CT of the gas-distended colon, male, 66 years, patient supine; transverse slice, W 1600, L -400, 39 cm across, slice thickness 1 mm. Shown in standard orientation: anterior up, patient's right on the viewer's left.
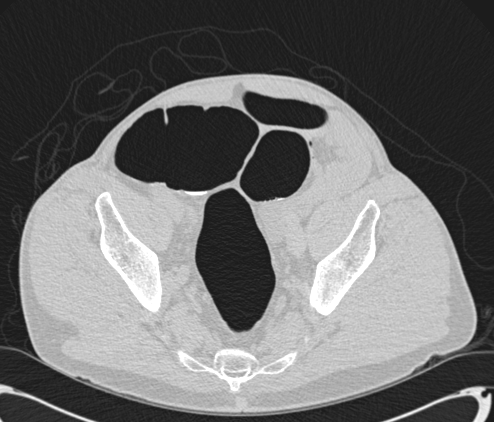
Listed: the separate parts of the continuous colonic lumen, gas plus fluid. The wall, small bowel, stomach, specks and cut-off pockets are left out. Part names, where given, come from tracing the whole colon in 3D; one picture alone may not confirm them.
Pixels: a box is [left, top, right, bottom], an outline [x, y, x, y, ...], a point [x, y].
The slice lies about 10 cm below the top of the iliac crests. Colon lumen: 3 pieces.
Loop of colon, on the patient's right, at [115, 106, 258, 195]: 6.2 cm wide, under 5% fluid, contrast-tagged, about 570 HU, up to 5 mm deep, fluid at [180, 189, 204, 195]. Loop of colon, near the midline, at [196, 189, 274, 330]: 5.6 cm wide, no fluid. Loop of colon, near the midline, at [240, 131, 309, 200]: 4.4 cm wide, gas only.